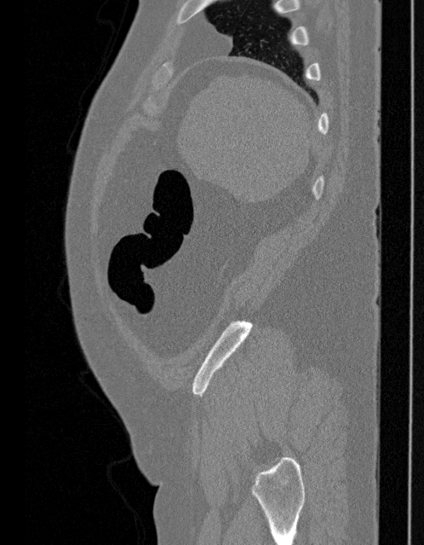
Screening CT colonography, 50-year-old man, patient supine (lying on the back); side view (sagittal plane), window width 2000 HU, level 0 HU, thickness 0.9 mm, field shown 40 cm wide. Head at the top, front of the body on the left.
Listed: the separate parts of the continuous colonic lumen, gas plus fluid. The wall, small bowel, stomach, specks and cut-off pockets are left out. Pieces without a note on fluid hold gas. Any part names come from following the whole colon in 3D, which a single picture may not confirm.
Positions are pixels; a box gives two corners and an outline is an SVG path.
The plane lies 14 cm left of the midline. Colon lumen: one piece.
1. Descending colon: outline M164 171H177L185 179L192 219L170 257L153 267L139 264L142 281L153 293L151 307L143 313L112 289L109 263L114 247L125 236L152 237L144 223L151 213L160 216L153 204L155 188Z; 3.4 cm wide.